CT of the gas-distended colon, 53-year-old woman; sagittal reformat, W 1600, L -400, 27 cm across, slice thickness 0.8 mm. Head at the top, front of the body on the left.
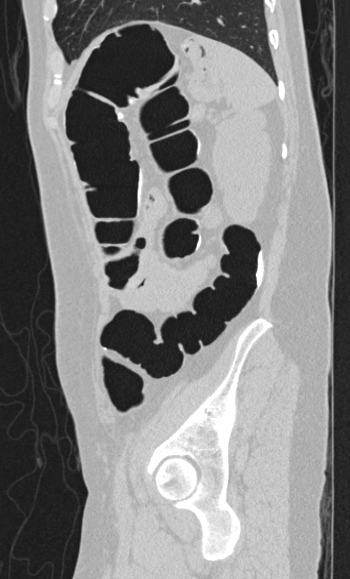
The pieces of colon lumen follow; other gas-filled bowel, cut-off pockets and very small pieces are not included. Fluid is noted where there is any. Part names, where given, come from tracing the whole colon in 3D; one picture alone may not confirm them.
Pixels: a box is [left, top, right, bottom], an outline [x, y, x, y, ...], a point [x, y].
Position: supine, as the fluid layers on the back side.
The plane lies 8 cm left of the midline. 9 separate pieces of colon lumen.
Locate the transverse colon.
Left colic (splenic) flexure running into the transverse colon, outline [140, 25, 147, 25, 161, 35, 173, 55, 171, 67, 156, 82, 136, 86, 136, 96, 127, 94, 125, 106, 118, 106, 92, 90, 82, 90, 112, 107, 115, 113, 121, 113, 122, 118, 116, 120, 123, 123, 128, 134, 128, 160, 136, 162, 142, 178, 139, 209, 134, 216, 95, 216, 86, 193, 97, 189, 80, 177, 71, 149, 76, 141, 67, 135, 66, 111, 93, 50, 108, 35, 120, 37, 119, 31], 4.5 cm wide, a little fluid, tagged bright, near 520 HU, up to 5 mm deep, fluid at [115, 113, 122, 120], [137, 171, 142, 196] and [137, 198, 139, 211]; [95, 221, 132, 243], 1.7 cm wide.
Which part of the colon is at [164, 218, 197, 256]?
Descending colon, 2.3 cm wide, gas-filled; some tagged residue lies along the wall.
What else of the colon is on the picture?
Descending colon near the sigmoid colon, outline [232, 225, 250, 231, 258, 243, 262, 254, 261, 280, 239, 312, 223, 322, 224, 328, 212, 341, 204, 344, 198, 339, 199, 347, 192, 354, 179, 341, 180, 366, 160, 377, 152, 376, 140, 362, 135, 363, 101, 343, 104, 328, 122, 311, 144, 316, 153, 327, 152, 342, 156, 345, 164, 342, 161, 329, 169, 318, 176, 319, 187, 312, 195, 315, 197, 294, 208, 287, 214, 290, 218, 277, 230, 277, 222, 270, 221, 259, 230, 253, 224, 233], 3.4 cm wide, under 5% fluid, tagged (1110 HU), up to 6 mm deep, fluid at [255, 251, 262, 286].
Sigmoid colon, [103, 358, 142, 410], 2.6 cm wide.
Descending colon near the left colic (splenic) flexure, [140, 87, 188, 139], 2.4 cm wide.
Descending colon, [150, 130, 196, 171], 2.6 cm wide, gas-filled; some tagged residue lies along the wall.
Left colic (splenic) flexure, [160, 76, 176, 88], 0.4 cm wide.
Descending colon, [169, 168, 211, 212], 3.1 cm wide.